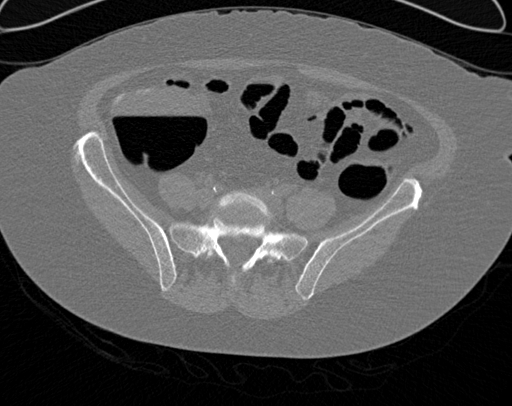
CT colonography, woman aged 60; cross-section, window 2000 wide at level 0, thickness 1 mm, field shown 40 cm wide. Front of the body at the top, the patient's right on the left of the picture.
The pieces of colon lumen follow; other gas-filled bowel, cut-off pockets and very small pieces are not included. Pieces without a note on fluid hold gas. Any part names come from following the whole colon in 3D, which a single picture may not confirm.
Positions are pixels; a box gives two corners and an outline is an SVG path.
The fluid lies against the anterior wall of the bowel, so the patient is prone (face down).
The slice lies about 4 cm below the iliac crests. The open lumen of the colon shows in 2 places.
1. Ascending colon, on the patient's right: x1=111 y1=89 x2=206 y2=170; 5.0 cm wide; fluid fills about 35%, untagged (50 HU), up to 23 mm deep, fluid at x1=111 y1=89 x2=203 y2=117.
2. Sigmoid-descending junction, on the patient's left: x1=339 y1=165 x2=385 y2=198; 2.5 cm wide.